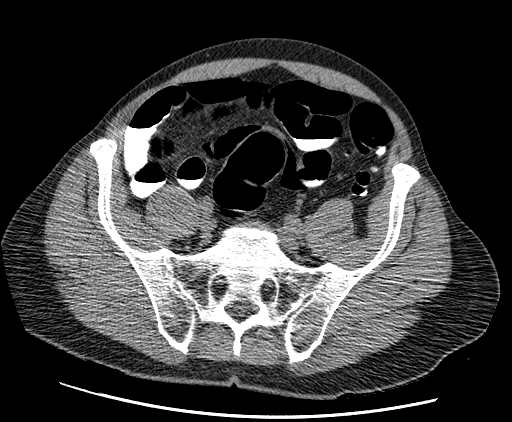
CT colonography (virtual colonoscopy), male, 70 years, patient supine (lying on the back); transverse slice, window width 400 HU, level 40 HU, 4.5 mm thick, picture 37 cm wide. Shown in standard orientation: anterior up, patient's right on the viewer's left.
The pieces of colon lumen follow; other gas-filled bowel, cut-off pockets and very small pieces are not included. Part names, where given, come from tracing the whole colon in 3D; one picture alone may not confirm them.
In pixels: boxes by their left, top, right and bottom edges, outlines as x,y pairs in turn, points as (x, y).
The slice lies about 6 cm below the top of the iliac crests. Colon lumen: 2 pieces.
1. Sigmoid colon, near the midline: outline (263,133,279,142,283,152,280,167,263,181,234,172,248,188,261,190,261,199,249,209,219,204,214,195,216,179,228,166,232,155,248,139); 3.1 cm wide; no fluid.
2. Sigmoid colon, on the patient's left: (l=351, t=103, r=391, b=144); 2.0 cm wide; gas-filled, no fluid.